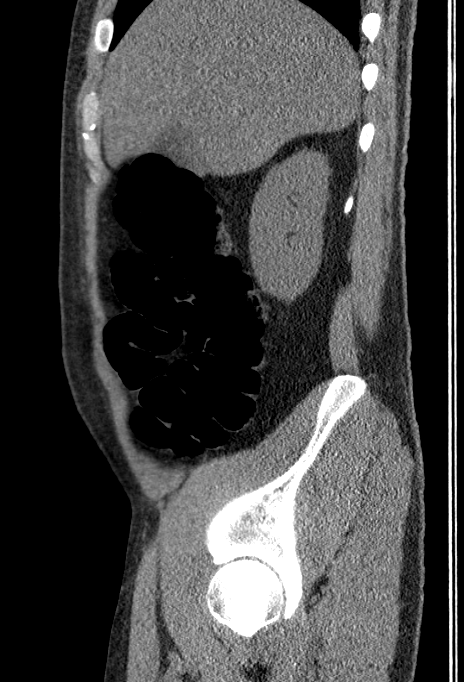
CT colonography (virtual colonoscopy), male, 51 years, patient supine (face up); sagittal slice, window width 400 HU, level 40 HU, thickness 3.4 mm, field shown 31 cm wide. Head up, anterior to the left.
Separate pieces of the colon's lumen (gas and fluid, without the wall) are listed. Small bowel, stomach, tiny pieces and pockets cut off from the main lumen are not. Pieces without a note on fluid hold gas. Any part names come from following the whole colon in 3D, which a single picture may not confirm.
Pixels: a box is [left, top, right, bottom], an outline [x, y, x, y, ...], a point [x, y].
The plane lies 8 cm right of the midline. Colon lumen: one piece.
Ascending colon near the cecum at outline [146, 156, 172, 165, 164, 184, 179, 170, 200, 182, 192, 195, 204, 193, 213, 202, 211, 255, 238, 263, 236, 275, 250, 284, 242, 290, 245, 310, 261, 326, 260, 354, 247, 367, 256, 374, 257, 387, 237, 392, 253, 403, 251, 411, 237, 427, 209, 414, 225, 438, 208, 445, 188, 431, 184, 435, 198, 448, 192, 451, 149, 441, 135, 424, 142, 411, 174, 432, 173, 419, 142, 404, 142, 390, 163, 377, 186, 399, 187, 387, 169, 375, 172, 365, 187, 363, 202, 374, 192, 356, 222, 356, 208, 349, 212, 335, 203, 338, 200, 349, 188, 344, 192, 332, 180, 304, 195, 307, 198, 296, 186, 287, 171, 292, 170, 286, 188, 276, 163, 279, 158, 265, 176, 256, 154, 261, 150, 254, 162, 243, 147, 250, 135, 242, 131, 230, 145, 223, 144, 209, 137, 209, 129, 225, 118, 216, 123, 176]: 3.9 cm wide.